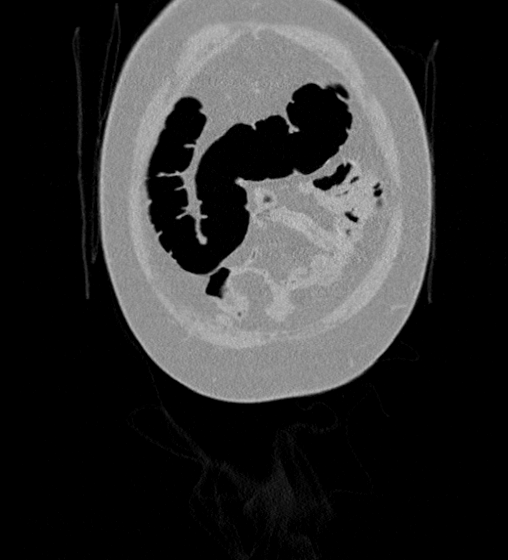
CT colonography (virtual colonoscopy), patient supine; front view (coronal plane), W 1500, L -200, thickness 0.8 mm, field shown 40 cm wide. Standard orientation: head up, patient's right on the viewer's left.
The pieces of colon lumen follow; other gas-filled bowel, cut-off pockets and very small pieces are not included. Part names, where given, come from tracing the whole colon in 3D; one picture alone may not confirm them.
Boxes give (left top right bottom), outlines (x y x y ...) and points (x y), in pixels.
One piece of colon lumen.
Transverse colon near the splenic flexure and right colic (hepatic) flexure, across the midline, at outline (307 84 346 92 346 97 334 93 351 117 344 141 309 173 294 167 279 177 237 176 233 181 245 191 248 213 241 242 207 272 183 268 159 240 163 231 151 220 147 183 175 104 197 100 205 121 194 143 182 145 193 148 188 165 155 175 180 178 182 184 173 189 185 190 187 204 174 218 189 215 204 246 208 238 201 220 208 215 201 213 196 183 201 159 237 124 255 130 257 122 279 116 289 134 299 132 287 106): 4.0 cm wide, gas-filled, no fluid.